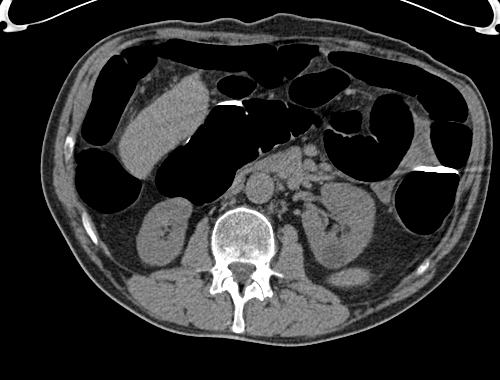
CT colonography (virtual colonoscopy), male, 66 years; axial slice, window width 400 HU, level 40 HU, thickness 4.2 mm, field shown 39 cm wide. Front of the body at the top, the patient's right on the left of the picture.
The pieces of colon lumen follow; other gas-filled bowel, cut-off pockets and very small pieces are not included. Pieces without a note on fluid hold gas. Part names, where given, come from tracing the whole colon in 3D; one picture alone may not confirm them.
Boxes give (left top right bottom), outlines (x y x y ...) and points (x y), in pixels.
Position: prone (face down), as the fluid layers on the front side.
Height: about 8 cm above the top of the iliac crests. 6 separate pieces of colon lumen.
1. Colonic loop, on the patient's right: (77 150 140 210); 3.7 cm wide.
2. Colonic loop, on the patient's right: outline (115 56 118 56 135 82 109 138 103 143 94 143 86 139 83 129 101 72); 2.8 cm wide.
3. Colonic loop, on the patient's right: outline (132 48 143 49 148 53 152 60 150 67 142 75 139 75 137 73 129 58 124 53 124 51); 1.5 cm wide.
4. Colonic loop, across the midline: outline (251 100 277 102 287 110 302 110 311 121 296 135 289 129 285 141 276 142 267 150 259 144 256 156 238 166 230 184 211 200 199 196 198 204 183 195 163 192 157 181 161 168 201 127 205 131 209 128 205 122 212 110 236 106 247 117 251 112 244 101); 4.5 cm wide; gas, with bright residue at its wall.
5. Colonic loop, near the midline: outline (172 40 219 47 268 45 276 53 280 77 274 84 268 84 250 67 231 69 220 65 196 66 174 59 166 49 167 43); 2.2 cm wide.
6. Colonic loop, on the patient's left: (396 166 457 232); 4.1 cm wide; 10% of it is fluid, tagged bright, near 1400 HU, up to 6 mm deep, fluid at (417 166 455 173).